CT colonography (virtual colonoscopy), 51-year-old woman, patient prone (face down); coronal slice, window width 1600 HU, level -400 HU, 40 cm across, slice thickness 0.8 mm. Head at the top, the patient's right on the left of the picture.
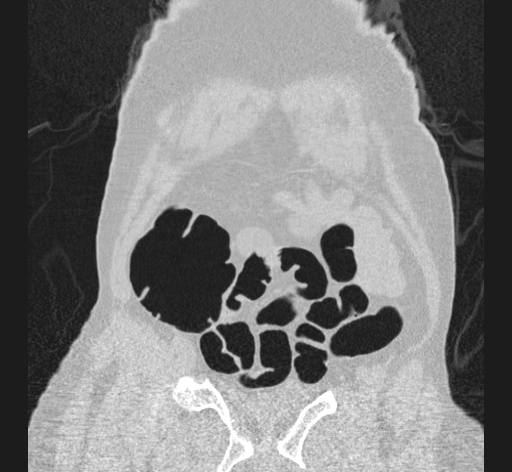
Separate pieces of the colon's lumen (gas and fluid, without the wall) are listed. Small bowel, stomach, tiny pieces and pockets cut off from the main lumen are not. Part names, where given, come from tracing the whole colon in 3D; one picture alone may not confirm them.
Positions are pixels; a box gives two corners and an outline is an SVG path.
The open lumen of the colon shows in 2 places.
Cecum, on the patient's right, at x1=130 y1=209 x2=234 y2=332: 6.0 cm wide, filled with gas. Sigmoid colon, on the patient's left, at outline M385 307L394 309L401 323L399 331L391 340L369 352L354 355L333 352L332 337L341 328L354 320L375 315Z: 2.7 cm wide, gas-filled, no fluid.